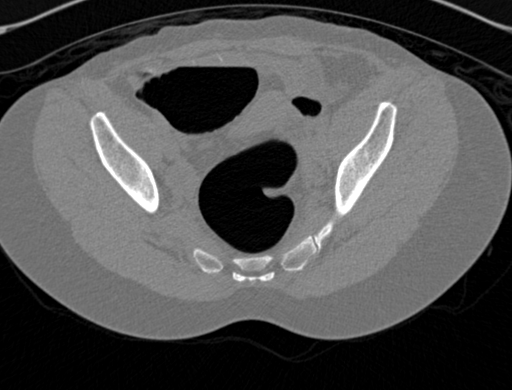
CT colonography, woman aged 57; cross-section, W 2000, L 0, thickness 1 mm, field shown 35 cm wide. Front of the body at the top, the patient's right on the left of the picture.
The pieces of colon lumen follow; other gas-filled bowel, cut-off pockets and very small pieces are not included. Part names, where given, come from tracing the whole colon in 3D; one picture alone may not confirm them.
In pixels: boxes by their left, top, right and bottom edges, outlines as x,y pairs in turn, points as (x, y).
Position: prone, as the fluid layers on the anterior side.
The slice lies about 9 cm below the top of the iliac crests. Colon lumen: 2 pieces.
1. Cecum, on the patient's right: (l=136, t=49, r=257, b=132); 5.1 cm wide; fluid fills about 20%, untagged (50 HU), fluid at outline (221,49,243,52,250,58,252,66,194,67,181,65,152,77,144,84,141,82,146,71,154,64,164,61,174,61,181,64,184,59,190,56).
2. Rectum near the sigmoid colon, near the midline: (l=199, t=142, r=295, b=252); 4.4 cm wide; gas only.
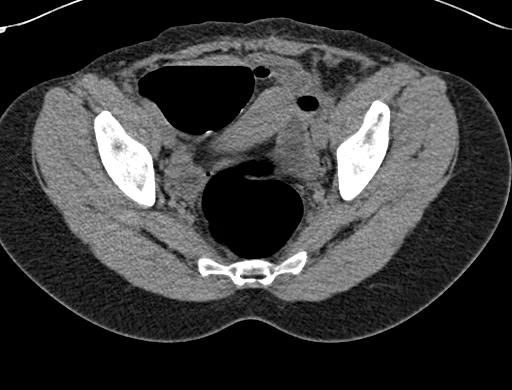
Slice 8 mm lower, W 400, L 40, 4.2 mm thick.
The open lumen of the colon shows in 2 places.
1. Cecum, on the patient's right: (l=140, t=53, r=252, b=131); 5.0 cm wide; about 15% fluid, untagged (40 HU), fluid at (l=146, t=53, r=247, b=74).
2. Rectum near the sigmoid colon, near the midline: (l=204, t=174, r=301, b=256); 4.8 cm wide; filled with gas.
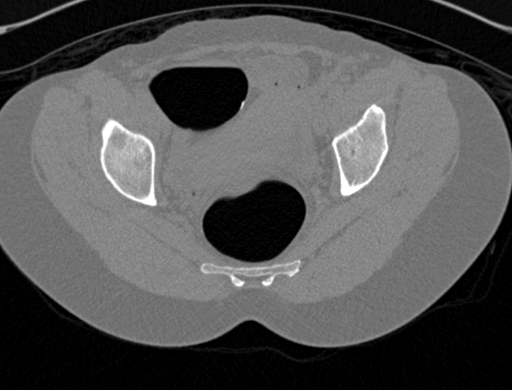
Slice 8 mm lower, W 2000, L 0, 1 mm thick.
The open lumen of the colon shows in 2 places.
1. Cecum, on the patient's right: (l=150, t=60, r=247, b=129); 4.6 cm wide; fluid fills about 10%, untagged (40 HU), fluid at (l=157, t=60, r=242, b=74).
2. Rectum, near the midline: (l=203, t=181, r=304, b=261); 4.7 cm wide; gas-filled, no fluid.